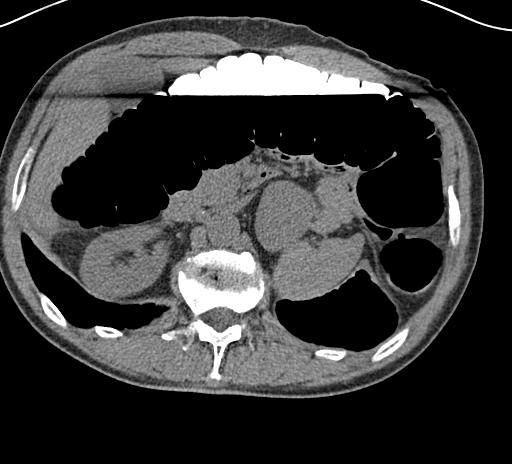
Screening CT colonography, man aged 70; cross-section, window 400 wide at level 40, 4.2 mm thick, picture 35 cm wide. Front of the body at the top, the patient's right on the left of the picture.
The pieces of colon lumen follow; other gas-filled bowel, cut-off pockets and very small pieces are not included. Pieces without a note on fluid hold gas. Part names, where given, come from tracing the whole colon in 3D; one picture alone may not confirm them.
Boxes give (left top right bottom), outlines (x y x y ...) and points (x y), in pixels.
The fluid lies against the anterior wall of the bowel, so the patient is prone (lying on the front).
Level: about 10 cm above the iliac crests. The open lumen of the colon shows in 2 places.
| Part | Side | Place | Width | Content |
| --- | --- | --- | --- | --- |
| transverse colon running into the hepatic flexure | across the midline | outline (245 54 380 84 405 98 432 126 422 140 437 140 438 155 425 159 438 168 440 194 431 195 440 204 438 216 425 224 390 225 378 220 386 214 381 206 368 209 361 202 360 179 395 159 396 149 362 168 367 147 351 164 345 141 341 160 325 162 315 154 316 136 311 152 290 153 279 146 281 130 274 146 262 146 255 127 245 138 251 149 233 161 223 156 223 163 212 167 203 153 203 168 192 158 200 173 190 188 169 192 161 182 167 201 161 207 150 197 157 209 151 217 121 221 115 203 116 223 103 223 92 213 95 223 85 226 79 216 58 209 57 194 68 189 65 171 81 158 89 161 88 150 104 134 112 135 115 120 167 92 178 78) | 5.7 cm | 20% of it is fluid, contrast-tagged, about 650 HU, up to 33 mm deep, fluid at (156 54 397 101) |
| descending colon | on the patient's left | (392 240 434 289) | 2.5 cm | gas |
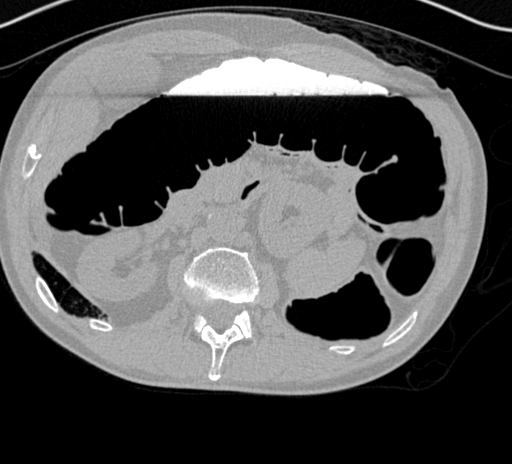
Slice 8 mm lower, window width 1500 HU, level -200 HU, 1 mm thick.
2 separate pieces of colon lumen.
| Part | Side | Place | Width | Content |
| --- | --- | --- | --- | --- |
| transverse colon running into the hepatic flexure | across the midline | outline (245 57 368 81 408 100 440 142 445 177 437 188 443 192 439 208 414 219 378 221 360 206 356 187 362 177 395 164 395 153 364 171 366 150 352 165 344 159 345 143 340 158 324 160 316 155 313 137 310 149 294 150 281 144 282 132 275 144 265 144 253 130 249 146 235 159 226 156 216 165 208 157 204 169 195 163 199 175 191 187 172 191 166 185 165 206 153 201 161 210 155 219 125 225 119 204 119 225 108 223 103 211 100 220 89 220 108 229 101 233 49 222 47 216 56 211 45 193 65 163 181 81) | 5.8 cm | 15% of it is fluid, contrast-tagged, about 660 HU, up to 29 mm deep, fluid at (163 57 394 99) |
| descending colon | on the patient's left | (377 238 433 294) | 2.7 cm | gas |
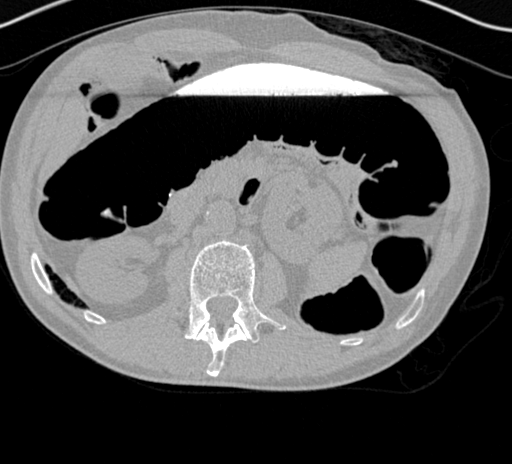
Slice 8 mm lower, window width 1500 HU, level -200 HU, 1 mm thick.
Colon lumen: 2 pieces.
| Part | Side | Place | Width | Content |
| --- | --- | --- | --- | --- |
| transverse colon running into the hepatic flexure | across the midline | outline (250 63 345 77 410 105 445 158 445 198 431 201 427 206 434 210 426 215 376 217 363 208 360 186 367 179 378 183 373 175 397 168 396 159 368 172 361 167 365 152 351 162 343 156 344 145 338 154 326 155 315 139 302 145 284 141 282 134 269 140 254 133 236 152 200 167 188 185 171 187 166 203 156 202 160 214 146 224 129 225 123 204 122 218 109 206 99 212 124 224 108 236 61 239 43 226 39 210 49 200 44 188 71 157 183 86) | 5.8 cm | 15% of it is fluid, tagged (660 HU), up to 25 mm deep, fluid at (170 63 388 98) |
| descending colon | on the patient's left | (372 237 426 292) | 3.2 cm | gas |